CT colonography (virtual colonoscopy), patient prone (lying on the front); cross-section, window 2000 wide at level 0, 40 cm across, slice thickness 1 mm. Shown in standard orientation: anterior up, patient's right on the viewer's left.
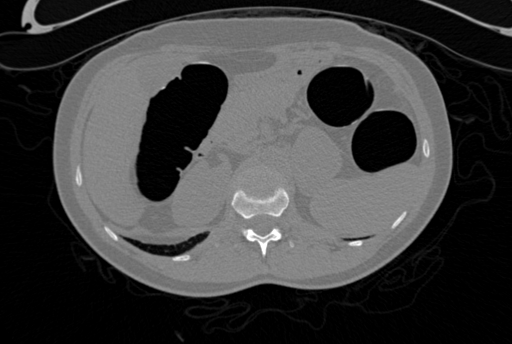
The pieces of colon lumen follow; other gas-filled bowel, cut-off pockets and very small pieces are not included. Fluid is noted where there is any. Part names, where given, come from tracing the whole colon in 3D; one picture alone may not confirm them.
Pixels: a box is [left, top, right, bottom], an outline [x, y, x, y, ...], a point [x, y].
Height: about 12 cm above the top of the iliac crests. Colon lumen: 3 pieces.
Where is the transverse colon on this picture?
Transverse colon running into the right colic (hepatic) flexure, on the patient's right, outline [196, 61, 205, 61, 224, 74, 226, 94, 196, 148, 183, 146, 191, 158, 182, 169, 175, 167, 178, 180, 173, 190, 166, 197, 153, 200, 142, 193, 137, 176, 150, 100, 175, 78, 181, 80, 183, 69], 4.8 cm wide; on the patient's left, [307, 67, 373, 126], 4.4 cm wide.
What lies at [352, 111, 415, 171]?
Descending colon, 4.2 cm wide.